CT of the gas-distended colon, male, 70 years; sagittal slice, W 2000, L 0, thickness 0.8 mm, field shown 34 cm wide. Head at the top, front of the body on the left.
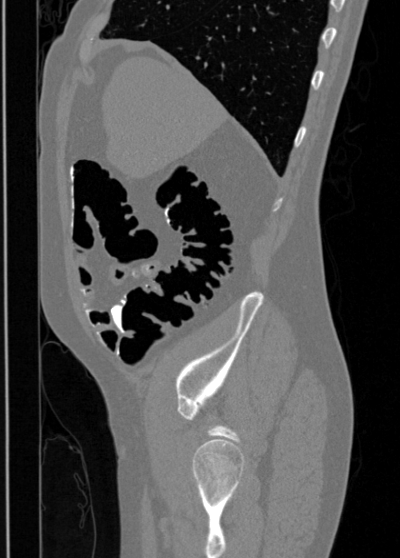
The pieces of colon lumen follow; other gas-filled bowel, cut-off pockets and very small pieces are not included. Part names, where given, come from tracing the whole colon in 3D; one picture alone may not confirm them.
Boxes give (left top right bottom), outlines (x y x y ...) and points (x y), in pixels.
The fluid lies against the front wall of the bowel, so the patient is prone (face down).
The plane lies 11 cm right of the midline. The open lumen of the colon shows in 2 places.
Transverse colon at outline (79 160 96 163 125 190 125 201 119 204 128 205 131 211 123 218 128 220 133 216 137 221 127 234 133 237 137 230 149 230 156 238 151 255 127 262 112 255 105 247 106 237 100 231 100 221 86 204 81 209 91 229 92 245 85 248 75 241 65 242 71 215 75 212 71 205 70 168): 3.3 cm wide, about 5% fluid, up to 8 mm deep, fluid at (70 167 75 179), (71 184 74 206) and (65 232 74 244). Stretch from the ascending colon to the cecum at outline (180 167 196 177 191 187 205 184 205 198 219 206 213 214 228 221 219 230 229 230 231 242 219 247 229 250 229 264 218 260 223 273 209 270 218 281 216 287 204 283 210 298 200 292 195 302 186 289 185 297 172 297 192 312 178 326 143 310 140 314 160 326 162 335 127 363 121 340 132 339 136 331 121 331 111 309 138 288 162 297 155 279 179 261 190 273 206 264 183 254 189 246 207 245 184 238 196 229 182 232 181 225 175 229 170 223 169 210 181 194 164 207 156 199): 2.8 cm wide, under 5% fluid, tagged bright, near 1100 HU, fluid at (111 297 127 331).